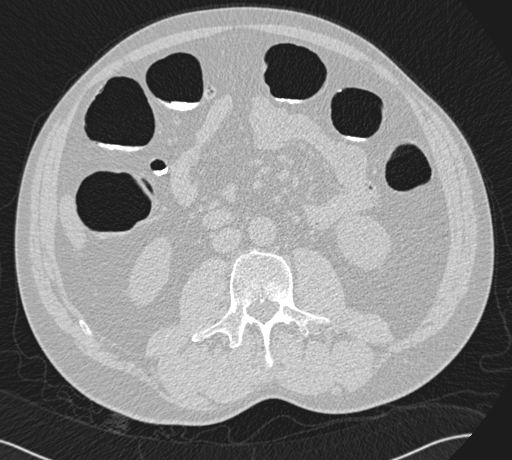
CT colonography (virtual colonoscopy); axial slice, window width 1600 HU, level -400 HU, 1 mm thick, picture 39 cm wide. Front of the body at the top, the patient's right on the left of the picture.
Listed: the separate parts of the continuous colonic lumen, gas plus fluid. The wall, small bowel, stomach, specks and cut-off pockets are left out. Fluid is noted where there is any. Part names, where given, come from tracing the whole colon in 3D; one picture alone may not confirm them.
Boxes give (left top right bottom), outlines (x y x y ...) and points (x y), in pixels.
Position: supine (lying on the back), as the fluid layers on the back side.
Level: about 5 cm above the iliac crests. Colon lumen: 7 pieces.
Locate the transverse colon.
On the patient's right, (85 77 154 150), 4.7 cm wide, fluid fills about 5%, contrast-tagged, about 660 HU, fluid at (97 141 141 150); on the patient's right, (146 53 202 109), 3.8 cm wide, about 10% fluid, tagged bright, near 1050 HU, up to 8 mm deep, fluid at (163 100 197 109); near the midline, (265 44 325 103), 4.1 cm wide, a little fluid, tagged bright, near 750 HU, up to 5 mm deep, fluid at (280 98 300 103); on the patient's left, (331 88 381 140), 3.7 cm wide, a little fluid, tagged (860 HU), up to 5 mm deep, fluid at (344 135 361 140).
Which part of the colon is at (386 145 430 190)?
Descending colon, 3.0 cm wide.
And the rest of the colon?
Ascending colon, on the patient's right, (76 172 150 237), 4.7 cm wide, fluid fills about 5%, not tagged, about 60 HU, up to 6 mm deep, fluid at (95 230 125 237).
Ascending colon near the right colic (hepatic) flexure, on the patient's right, (151 160 165 169), 0.7 cm wide, gas, with bright residue at its wall.